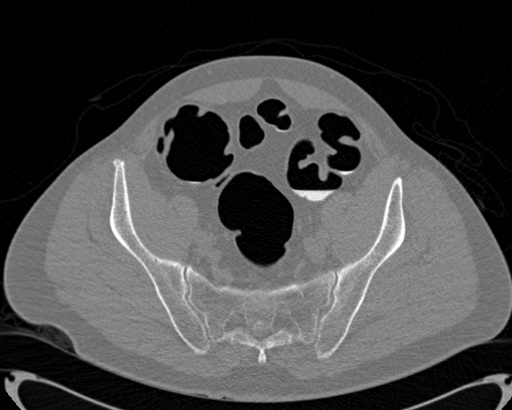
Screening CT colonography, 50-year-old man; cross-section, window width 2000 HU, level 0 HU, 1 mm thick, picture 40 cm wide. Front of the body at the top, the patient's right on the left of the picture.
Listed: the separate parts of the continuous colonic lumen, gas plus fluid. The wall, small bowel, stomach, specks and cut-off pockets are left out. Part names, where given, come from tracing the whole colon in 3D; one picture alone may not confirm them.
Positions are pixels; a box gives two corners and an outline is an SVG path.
Position: supine, as the fluid layers on the posterior side.
Level: about 7 cm below the top of the iliac crests. The open lumen of the colon shows in 4 places.
Cecum, on the patient's right, at x1=165 y1=105 x2=232 y2=180: 4.1 cm wide, gas only. Sigmoid colon near the rectum, near the midline, at x1=218 y1=173 x2=292 y2=264: 4.4 cm wide, gas only. Sigmoid colon, on the patient's left, at outline M302 141L309 142L313 151L297 161L299 170L315 164L317 166V177L320 181L325 182L330 173L341 179L340 184L334 189L333 193L322 199H308L296 193L288 180L287 174L292 150Z: 2.1 cm wide, 20% of it is fluid, tagged bright, near 780 HU, up to 9 mm deep, fluid at x1=294 y1=189 x2=334 y2=200. Sigmoid colon, on the patient's left, at outline M329 113L347 118L358 131L359 136L357 139H354L351 135L343 134L336 140L340 144L357 149L359 160L352 169H338L329 164L328 158L335 155L338 151L322 138L323 130L318 124L320 118Z: 1.8 cm wide, gas-filled; some tagged residue lies along the wall.